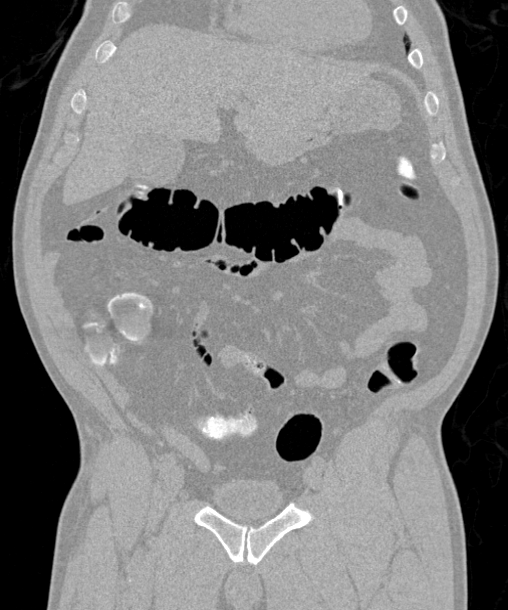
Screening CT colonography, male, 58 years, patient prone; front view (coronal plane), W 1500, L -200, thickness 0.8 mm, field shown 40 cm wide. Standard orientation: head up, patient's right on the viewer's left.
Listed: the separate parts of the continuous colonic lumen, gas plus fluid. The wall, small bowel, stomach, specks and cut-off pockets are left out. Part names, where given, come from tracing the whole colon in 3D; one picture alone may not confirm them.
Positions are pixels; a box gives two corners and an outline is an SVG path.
Colon lumen: 7 pieces.
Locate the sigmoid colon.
On the patient's left, x1=277 y1=415 x2=320 y2=460, 3.0 cm wide, gas only; on the patient's left, outline M376 371L384 376L388 382L381 385L376 391H373L369 388L368 385L370 379Z, 1.0 cm wide, gas only.
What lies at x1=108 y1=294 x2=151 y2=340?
Cecum, 2.8 cm wide, filled with fluid, not tagged, about 80 HU.
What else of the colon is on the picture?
Cecum, on the patient's right, x1=85 y1=323 x2=116 y2=362, 2.2 cm wide, 90% of it is fluid, untagged (60 HU), fluid at x1=85 y1=329 x2=114 y2=361.
Transverse colon, on the patient's right, x1=119 y1=188 x2=217 y2=250, 3.4 cm wide, gas only.
Transverse colon, near the midline, outline M315 187L325 189L335 199L337 208L329 231L322 225L318 227L322 237L318 248H301L291 237L289 242L298 252L277 261L273 248L271 260H263L255 255L254 245L247 252L226 242L227 209L262 202L277 209L291 197L295 202L298 195L312 201L311 190Z, 3.4 cm wide, no fluid.
Sigmoid-descending junction, on the patient's left, x1=388 y1=343 x2=416 y2=381, 1.6 cm wide, filled with gas.